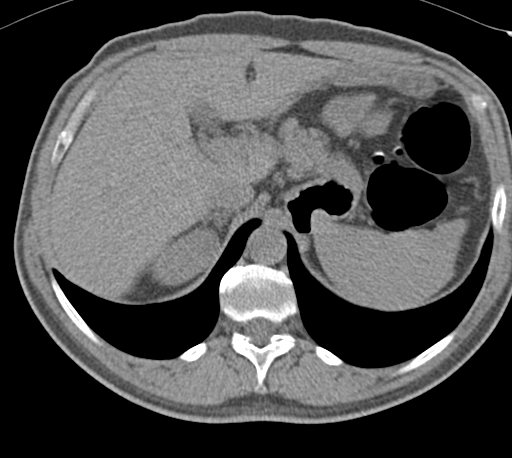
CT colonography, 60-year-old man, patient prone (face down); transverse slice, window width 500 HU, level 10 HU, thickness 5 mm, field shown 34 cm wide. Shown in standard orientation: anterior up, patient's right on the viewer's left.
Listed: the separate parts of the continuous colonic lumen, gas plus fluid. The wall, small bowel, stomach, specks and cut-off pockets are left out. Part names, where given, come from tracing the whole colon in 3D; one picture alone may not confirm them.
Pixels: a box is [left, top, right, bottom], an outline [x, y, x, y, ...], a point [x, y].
The slice lies about 15 cm above the top of the iliac crests. 3 separate pieces of colon lumen.
Descending colon near the splenic flexure, on the patient's left, at [368, 166, 445, 223]: 3.1 cm wide, filled with gas. Descending colon near the splenic flexure, on the patient's left, at [377, 217, 400, 229]: 0.4 cm wide, filled with gas. Transverse colon near the splenic flexure, on the patient's left, at [407, 108, 468, 171]: 3.7 cm wide, gas-filled, no fluid.